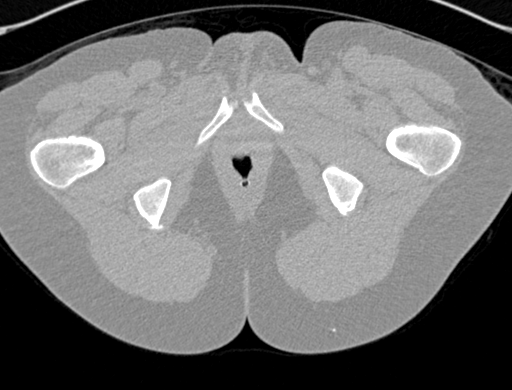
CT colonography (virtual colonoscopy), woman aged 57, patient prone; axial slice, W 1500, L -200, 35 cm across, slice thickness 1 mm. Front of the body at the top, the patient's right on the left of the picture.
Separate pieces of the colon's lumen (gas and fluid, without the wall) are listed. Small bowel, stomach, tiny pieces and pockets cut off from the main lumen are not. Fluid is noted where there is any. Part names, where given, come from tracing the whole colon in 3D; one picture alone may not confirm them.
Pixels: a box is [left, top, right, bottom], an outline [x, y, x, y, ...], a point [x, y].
The slice lies about 17 cm below the top of the iliac crests. Colon lumen: one piece.
Rectum, near the midline, at [233, 157, 250, 176]: 0.8 cm wide.